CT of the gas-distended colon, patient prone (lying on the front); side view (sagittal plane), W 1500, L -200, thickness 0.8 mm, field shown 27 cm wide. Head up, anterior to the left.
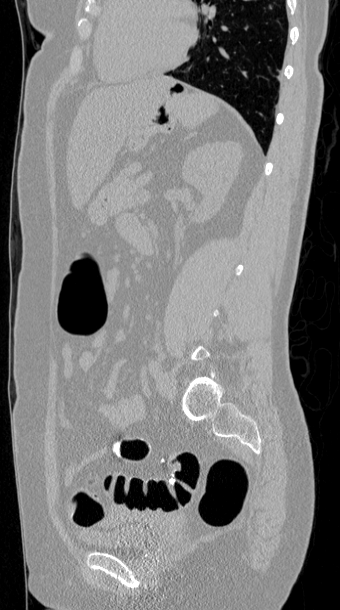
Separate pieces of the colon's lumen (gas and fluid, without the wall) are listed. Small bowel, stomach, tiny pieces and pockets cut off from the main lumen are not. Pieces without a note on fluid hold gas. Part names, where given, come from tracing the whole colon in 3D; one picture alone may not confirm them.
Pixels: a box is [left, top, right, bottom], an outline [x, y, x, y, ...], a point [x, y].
The plane lies 4 cm left of the midline. 6 separate pieces of colon lumen.
1. Transverse colon: [58, 258, 106, 334]; 3.8 cm wide.
2. Sigmoid colon: [73, 492, 103, 526]; 1.9 cm wide.
3. Sigmoid colon: [114, 440, 148, 460]; 1.5 cm wide; 15% of it is fluid, tagged (1040 HU), up to 6 mm deep, fluid at [114, 443, 121, 454].
4. Sigmoid colon: outline [120, 476, 123, 477, 124, 482, 122, 487, 123, 493, 126, 496, 133, 478, 142, 481, 141, 490, 144, 496, 147, 495, 149, 481, 152, 480, 157, 484, 160, 481, 163, 482, 175, 500, 177, 508, 165, 511, 161, 507, 151, 509, 146, 506, 140, 510, 134, 506, 131, 509, 129, 508, 125, 502, 115, 502, 115, 487]; 1.8 cm wide.
5. Sigmoid colon: outline [186, 452, 194, 455, 198, 465, 198, 475, 193, 488, 182, 479, 175, 479, 176, 480, 174, 482, 180, 485, 190, 494, 188, 501, 182, 505, 177, 496, 175, 484, 171, 483, 170, 479, 172, 474, 182, 470, 182, 464, 177, 458, 179, 455]; 1.4 cm wide; fluid fills about 5%, tagged bright, near 770 HU, up to 5 mm deep, fluid at [170, 474, 176, 483].
6. Rectosigmoid region: [199, 460, 247, 525]; 3.1 cm wide.